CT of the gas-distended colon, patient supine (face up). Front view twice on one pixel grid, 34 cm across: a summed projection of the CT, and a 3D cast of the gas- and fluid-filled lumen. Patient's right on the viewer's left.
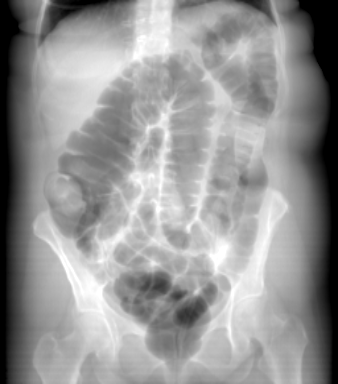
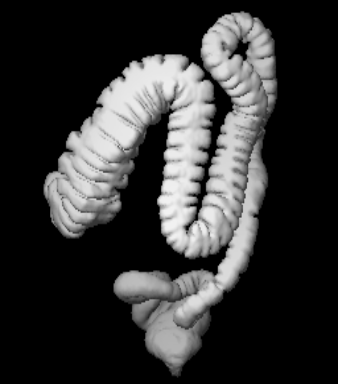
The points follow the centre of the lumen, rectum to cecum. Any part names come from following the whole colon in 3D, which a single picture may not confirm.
Pixels: a box is [left, top, right, bottom], an outline [x, y, x, y, ...], a point [x, y].
Rectum: [171, 367] -> [169, 330] -> [181, 312] -> [171, 312].
Upper rectum or lowest sigmoid colon: [171, 312] -> [147, 301] -> [155, 290].
Sigmoid colon: [155, 290] -> [128, 289] -> [156, 289] -> [187, 289] -> [208, 287] -> [196, 311] -> [190, 310] -> [221, 287] -> [230, 270].
Sigmoid-descending junction: [230, 270] -> [241, 237] -> [242, 199] -> [250, 183].
Descending colon: [250, 183] -> [259, 168] -> [251, 135] -> [261, 107] -> [261, 71] -> [261, 52].
Splenic flexure: [261, 52] -> [238, 26] -> [215, 44].
Transverse colon: [215, 44] -> [232, 73] -> [253, 100] -> [236, 130] -> [228, 169] -> [223, 206] -> [205, 237] -> [176, 231] -> [180, 191] -> [187, 153] -> [193, 114] -> [176, 82] -> [156, 84].
Hepatic flexure: [156, 84] -> [126, 110] -> [108, 143].
Ascending colon: [108, 143] -> [92, 178] -> [90, 188].
Upper cecum or lowest ascending colon: [90, 188] -> [66, 208].
Cecum: [66, 208] -> [62, 204] -> [65, 196].
Length along the centre, lowest rectum to cecum: 152 cm. Gas 1,340 mL, fluid 100 mL. The largest share of the fluid, 40 mL, is in the transverse colon. The lumen is widest in the hepatic flexure (4.7 cm). The splenic flexure is 16 cm and the hepatic flexure 6 cm above the top of the iliac crests. The transverse colon reaches down to 6 cm below the top of the iliac crests.